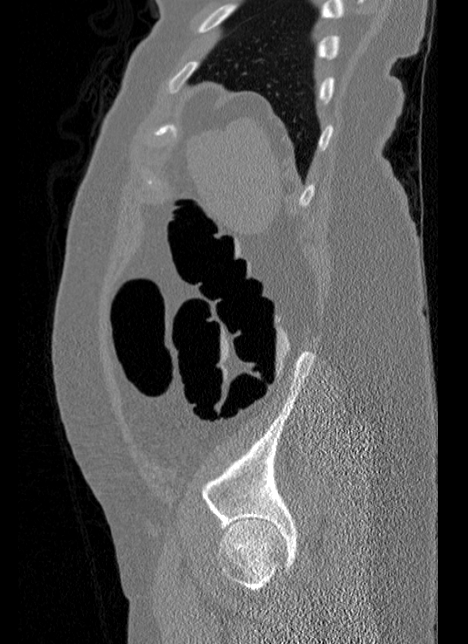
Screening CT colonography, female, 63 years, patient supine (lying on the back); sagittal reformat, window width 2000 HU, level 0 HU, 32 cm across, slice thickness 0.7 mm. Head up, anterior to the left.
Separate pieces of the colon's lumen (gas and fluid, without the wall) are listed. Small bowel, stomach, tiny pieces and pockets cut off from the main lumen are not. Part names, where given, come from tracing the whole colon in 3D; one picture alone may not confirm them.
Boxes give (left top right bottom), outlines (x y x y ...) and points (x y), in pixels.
The plane lies 10 cm left of the midline. 2 separate pieces of colon lumen.
Loop of colon at (111 279 171 395): 3.6 cm wide, filled with gas. Loop of colon at outline (179 200 200 208 217 229 215 239 231 237 232 258 245 261 246 280 261 283 260 295 273 306 272 325 281 327 289 342 279 380 266 381 262 396 213 421 196 414 197 404 185 395 172 337 183 303 206 302 205 321 218 323 228 344 224 362 214 365 221 372 220 396 212 406 218 417 238 376 262 382 264 377 253 369 256 362 236 353 234 340 242 331 230 332 219 317 217 303 223 299 208 298 199 288 202 281 192 284 178 272 168 227 182 206): 3.4 cm wide, fluid fills about 5%, tagged bright, near 320 HU, up to 12 mm deep, fluid at (273 326 289 382) and (218 328 228 362).